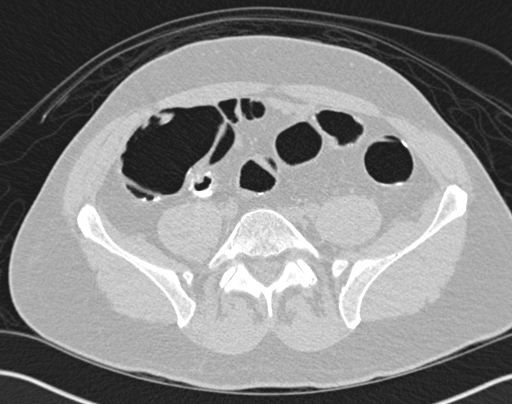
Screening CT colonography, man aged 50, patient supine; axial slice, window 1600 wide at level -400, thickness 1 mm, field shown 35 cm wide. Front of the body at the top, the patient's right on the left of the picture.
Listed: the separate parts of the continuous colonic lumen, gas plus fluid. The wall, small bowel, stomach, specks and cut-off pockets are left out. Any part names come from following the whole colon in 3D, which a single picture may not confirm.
In pixels: boxes by their left, top, right and bottom edges, outlines as x,y pairs in turn, points as (x, y).
The slice lies about 3 cm below the iliac crests. Colon lumen: 6 pieces.
1. Cecum near the ascending colon, on the patient's right: outline (201,106,214,107,221,122,210,147,186,170,176,191,162,193,144,187,123,172,122,155,128,141,139,128,143,130,149,125,151,117,158,119,161,126,175,115,173,111,162,111); 4.4 cm wide; gas only.
2. Cecum near the ascending colon, near the midline: outline (228,125,233,132,232,143,219,159,211,163,211,157,216,150,219,142,225,135); 0.8 cm wide; gas-filled, no fluid.
3. Sigmoid colon, near the midline: (l=240, t=160, r=274, b=191); 1.7 cm wide; gas only.
4. Sigmoid colon, on the patient's left: (l=276, t=122, r=320, b=163); 2.5 cm wide; gas only.
5. Sigmoid colon, on the patient's left: outline (322,111,340,112,349,115,357,124,360,125,361,132,352,140,339,143,338,138,326,131,320,124,317,115); 1.7 cm wide; gas-filled, no fluid.
6. Sigmoid-descending junction, on the patient's left: (l=365, t=136, r=412, b=182); 2.8 cm wide; gas-filled; some tagged residue lies along the wall.